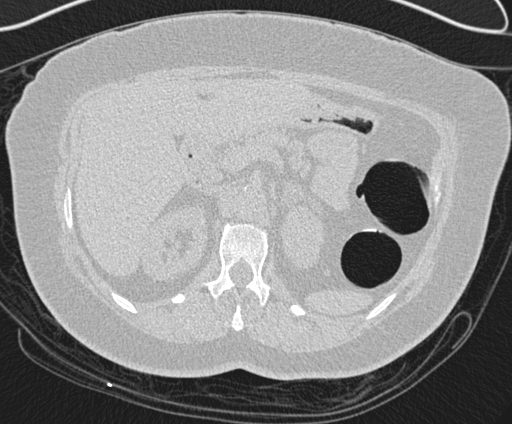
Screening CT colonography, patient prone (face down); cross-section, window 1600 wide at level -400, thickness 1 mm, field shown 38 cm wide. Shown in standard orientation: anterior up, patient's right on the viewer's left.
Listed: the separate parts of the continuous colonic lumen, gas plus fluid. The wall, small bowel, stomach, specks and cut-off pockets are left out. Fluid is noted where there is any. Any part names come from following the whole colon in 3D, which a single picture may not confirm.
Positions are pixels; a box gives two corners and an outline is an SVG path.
Height: about 11 cm above the top of the iliac crests. 2 separate pieces of colon lumen.
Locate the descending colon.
On the patient's left, x1=341 y1=232 x2=401 y2=287, 4.0 cm wide.
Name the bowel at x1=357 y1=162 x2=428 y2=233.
Transverse colon, 4.2 cm wide.